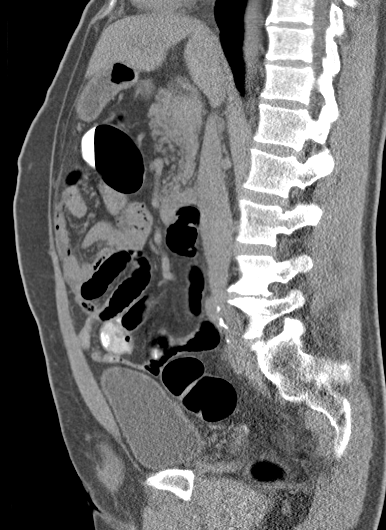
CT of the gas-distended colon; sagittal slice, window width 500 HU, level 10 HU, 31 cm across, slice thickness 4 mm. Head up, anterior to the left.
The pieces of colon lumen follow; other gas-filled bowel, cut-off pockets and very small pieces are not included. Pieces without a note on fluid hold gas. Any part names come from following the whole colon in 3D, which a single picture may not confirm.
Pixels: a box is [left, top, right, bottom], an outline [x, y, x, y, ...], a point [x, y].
Position: prone (lying on the front), as the fluid layers on the front side.
The plane lies 2 cm right of the midline. 3 separate pieces of colon lumen.
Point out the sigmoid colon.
Outline [185, 358, 192, 358, 200, 362, 202, 365, 202, 371, 190, 380, 179, 393, 176, 394, 165, 383, 163, 379, 163, 372, 168, 364], 2.1 cm wide; [184, 378, 235, 419], 2.7 cm wide.
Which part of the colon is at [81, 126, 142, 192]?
Transverse colon, 3.5 cm wide, fluid fills about 15%, contrast-tagged, about 500 HU, up to 13 mm deep, fluid at [81, 128, 96, 166].